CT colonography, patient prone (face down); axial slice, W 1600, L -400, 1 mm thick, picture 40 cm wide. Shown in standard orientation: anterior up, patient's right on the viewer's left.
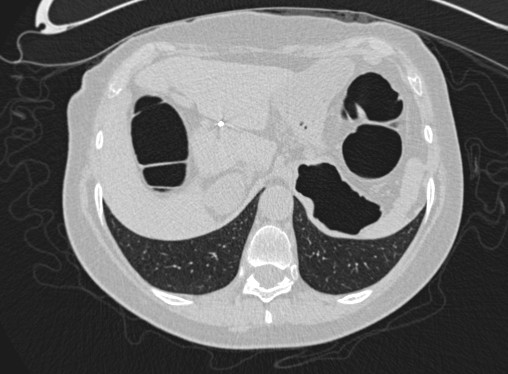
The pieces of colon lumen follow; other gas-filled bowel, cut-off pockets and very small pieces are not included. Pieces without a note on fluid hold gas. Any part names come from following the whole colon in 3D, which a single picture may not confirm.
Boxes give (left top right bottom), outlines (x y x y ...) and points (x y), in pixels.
Level: about 15 cm above the iliac crests. 4 separate pieces of colon lumen.
Transverse colon running into the hepatic flexure, on the patient's right, at (132 96 187 163): 4.1 cm wide. Hepatic flexure, on the patient's right, at (143 164 185 185): 1.7 cm wide. Descending colon near the splenic flexure, on the patient's left, at (343 125 400 177): 4.0 cm wide. Splenic flexure, on the patient's left, at (344 73 402 120): 2.8 cm wide.